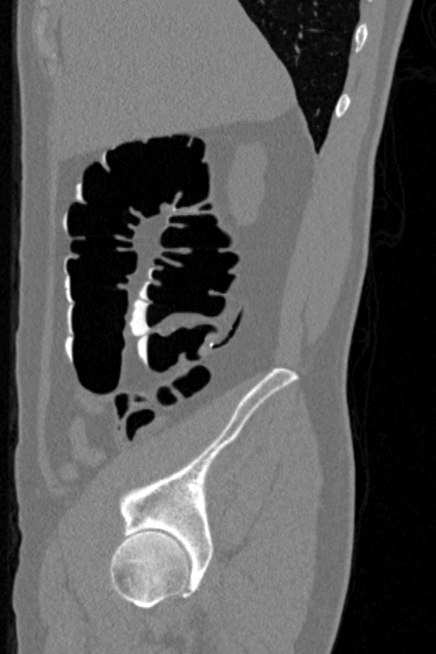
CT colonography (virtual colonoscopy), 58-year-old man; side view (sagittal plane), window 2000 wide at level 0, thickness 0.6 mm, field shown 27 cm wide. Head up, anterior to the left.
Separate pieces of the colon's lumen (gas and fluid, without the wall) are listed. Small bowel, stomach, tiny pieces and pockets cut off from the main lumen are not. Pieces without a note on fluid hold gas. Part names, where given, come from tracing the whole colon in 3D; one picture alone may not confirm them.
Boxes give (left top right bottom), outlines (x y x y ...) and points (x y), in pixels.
Patient prone: fluid settles along the anterior wall.
The plane lies 7 cm right of the midline. Colon lumen: 3 pieces.
| Part | Place | Width | Content |
| --- | --- | --- | --- |
| colon | outline (173 135 186 135 186 147 201 140 207 195 176 206 183 195 178 190 150 216 129 205 138 219 126 223 131 237 112 235 131 243 116 245 116 251 136 254 126 283 115 284 125 290 127 302 119 374 114 389 94 392 83 386 66 351 64 259 78 259 71 245 86 239 70 234 69 210 75 202 88 203 78 200 76 188 89 166 96 161 110 172 109 150) | 3.9 cm | about 5% fluid, tagged (700 HU), fluid at (76 183 84 200) and (64 256 75 359) |
| colon | outline (188 215 212 215 215 226 229 240 217 252 237 256 226 271 234 276 225 291 207 290 211 297 223 297 221 311 215 315 170 312 147 327 130 327 134 302 145 282 155 287 162 284 158 278 148 276 150 269 164 268 155 259 182 267 184 264 179 260 163 253 192 252 193 248 187 245 165 247 161 242 167 228 188 226 186 222 170 221 171 217) | 2.8 cm | fluid fills about 10%, contrast-tagged, about 950 HU, up to 13 mm deep, fluid at (130 282 150 327) |
| colon | outline (204 325 212 326 213 330 205 334 197 347 195 353 198 358 189 359 186 352 181 351 177 354 175 363 163 371 157 371 146 364 139 355 138 341 140 338 133 333 155 333 162 338 167 338 177 329 192 329) | 2.0 cm | fluid fills about 15%, contrast-tagged, about 960 HU, up to 11 mm deep, fluid at (133 333 150 364) |